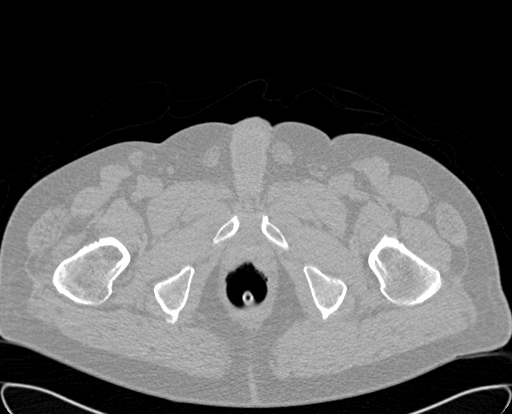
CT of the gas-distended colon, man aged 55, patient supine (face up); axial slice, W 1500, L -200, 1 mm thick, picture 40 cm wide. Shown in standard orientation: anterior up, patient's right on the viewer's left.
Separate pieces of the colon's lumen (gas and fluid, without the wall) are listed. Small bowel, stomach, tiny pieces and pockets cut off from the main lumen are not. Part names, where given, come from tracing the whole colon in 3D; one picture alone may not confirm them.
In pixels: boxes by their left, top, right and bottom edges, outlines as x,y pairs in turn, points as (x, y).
Level: about 19 cm below the iliac crests. Colon lumen: one piece.
1. Rectum, near the midline: outline (249,264,251,264,256,271,255,272,259,274,264,281,266,291,264,297,257,302,250,290,244,290,241,294,242,304,238,306,228,297,226,279,229,274,235,272,238,268); 1.8 cm wide; no fluid.